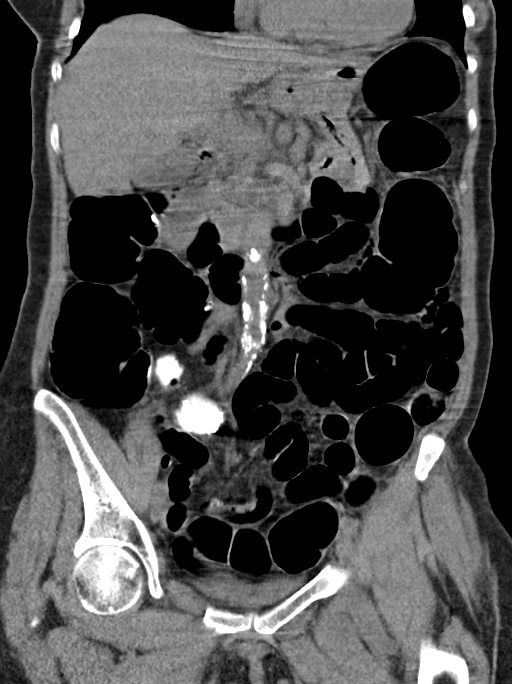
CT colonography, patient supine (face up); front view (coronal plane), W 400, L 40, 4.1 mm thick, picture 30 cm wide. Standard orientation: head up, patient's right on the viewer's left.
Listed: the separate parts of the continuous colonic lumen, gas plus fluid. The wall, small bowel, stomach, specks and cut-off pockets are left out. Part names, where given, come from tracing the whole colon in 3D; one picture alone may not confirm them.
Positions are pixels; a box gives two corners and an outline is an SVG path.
Colon lumen: 12 pieces.
| Part | Side | Place | Width | Content |
| --- | --- | --- | --- | --- |
| ascending colon near the cecum | on the patient's right | x1=52 y1=284 x2=150 y2=403 | 4.3 cm | gas, with bright residue at its wall |
| hepatic flexure | on the patient's right | x1=69 y1=198 x2=153 y2=282 | 3.4 cm | gas-filled, no fluid |
| transverse colon | on the patient's right | x1=135 y1=254 x2=206 y2=340 | 3.4 cm | no fluid |
| cecum | on the patient's right | x1=156 y1=356 x2=178 y2=380 | 1.2 cm | filled with fluid, contrast-tagged, about 890 HU |
| cecum | near the midline | x1=183 y1=405 x2=220 y2=428 | 1.4 cm | fluid-filled, almost no gas, contrast-tagged, about 1540 HU |
| sigmoid colon | on the patient's right | x1=195 y1=520 x2=229 y2=557 | 1.7 cm | no fluid |
| sigmoid colon | near the midline | x1=231 y1=532 x2=267 y2=571 | 1.9 cm | gas only |
| sigmoid colon | near the midline | outline M316 504L326 505L335 517L333 534L325 544L310 537L316 546V559L299 570H287L275 559L271 531L282 520L287 519L308 537L295 518V513Z | 2.2 cm | gas only |
| sigmoid-descending junction | on the patient's left | x1=357 y1=405 x2=411 y2=462 | 3.1 cm | gas only |
| transverse colon | on the patient's left | x1=363 y1=180 x2=455 y2=310 | 4.1 cm | no fluid |
| left colic (splenic) flexure | on the patient's left | x1=365 y1=45 x2=456 y2=114 | 3.8 cm | no fluid |
| transverse colon | on the patient's left | x1=380 y1=120 x2=447 y2=168 | 2.6 cm | no fluid |